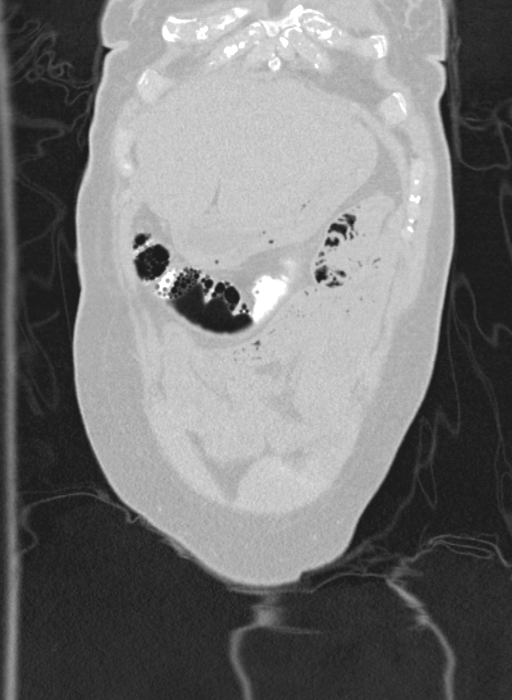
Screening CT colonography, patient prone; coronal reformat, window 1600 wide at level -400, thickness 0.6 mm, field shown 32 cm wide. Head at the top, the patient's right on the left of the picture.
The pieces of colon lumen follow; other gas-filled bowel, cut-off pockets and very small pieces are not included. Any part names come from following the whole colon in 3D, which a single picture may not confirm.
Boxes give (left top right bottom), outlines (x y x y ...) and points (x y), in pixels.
The open lumen of the colon shows in 2 places.
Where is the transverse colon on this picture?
On the patient's right, outline (141 234 146 237 142 243 143 244 148 242 158 244 164 248 168 255 167 264 164 266 164 269 160 274 155 275 153 278 146 277 145 275 141 277 138 273 135 261 139 259 138 256 142 251 153 247 143 247 141 243 140 245 139 243 136 247 134 247 136 243 135 239), 1.7 cm wide, a trace of fluid; on the patient's right, outline (191 269 199 278 207 276 211 280 209 288 213 293 219 283 227 283 236 290 238 300 231 312 254 309 256 298 252 290 255 280 262 276 291 275 292 278 287 292 268 315 261 319 249 316 248 324 228 332 205 328 189 319 178 310 174 301 165 297 172 288 159 288 164 275 189 270 190 276), 2.3 cm wide, 35% of it is fluid, tagged (720 HU), fluid at (159 271 189 287) and outline (282 275 290 275 282 280 288 283 287 292 279 299 268 315 263 318 253 318 244 313 234 316 230 313 229 311 231 310 231 312 242 310 249 312 254 309 256 298 252 290 255 289 253 288 255 280 262 276 279 278).